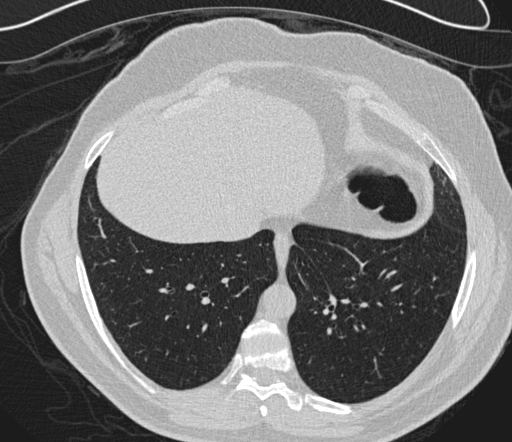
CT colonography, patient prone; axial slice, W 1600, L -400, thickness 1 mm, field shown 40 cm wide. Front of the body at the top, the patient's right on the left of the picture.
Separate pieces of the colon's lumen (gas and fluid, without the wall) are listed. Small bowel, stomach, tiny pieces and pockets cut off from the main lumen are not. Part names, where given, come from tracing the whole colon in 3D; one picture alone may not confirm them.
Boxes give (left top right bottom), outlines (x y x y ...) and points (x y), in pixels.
Level: about 24 cm above the top of the iliac crests. Colon lumen: one piece.
1. Splenic flexure, on the patient's left: (349 174 415 221); 2.4 cm wide; gas-filled, no fluid.